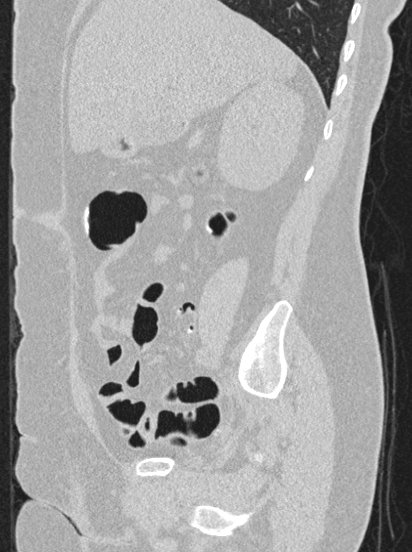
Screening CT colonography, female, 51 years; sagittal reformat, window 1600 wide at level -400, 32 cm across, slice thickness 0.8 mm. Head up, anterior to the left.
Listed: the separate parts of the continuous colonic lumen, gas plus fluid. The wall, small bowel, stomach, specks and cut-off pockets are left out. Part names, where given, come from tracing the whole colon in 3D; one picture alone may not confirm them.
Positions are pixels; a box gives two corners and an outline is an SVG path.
The fluid lies against the front wall of the bowel, so the patient is prone.
The plane lies 6 cm right of the midline. 2 separate pieces of colon lumen.
1. Transverse colon: x1=84 y1=192 x2=146 y2=249; 3.9 cm wide; fluid fills about 5%, contrast-tagged, about 410 HU, up to 5 mm deep, fluid at x1=84 y1=207 x2=90 y2=234.
2. Ascending colon: x1=210 y1=214 x2=225 y2=235; 1.1 cm wide; gas-filled, no fluid.